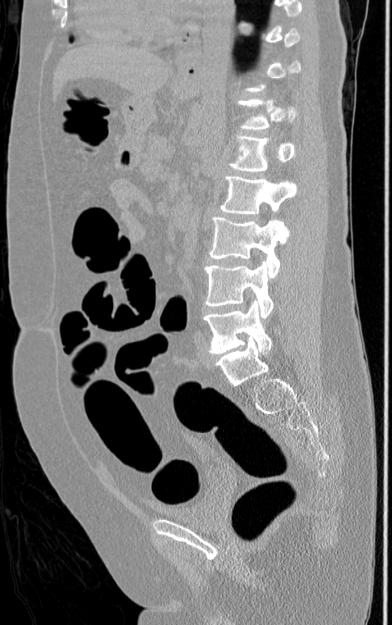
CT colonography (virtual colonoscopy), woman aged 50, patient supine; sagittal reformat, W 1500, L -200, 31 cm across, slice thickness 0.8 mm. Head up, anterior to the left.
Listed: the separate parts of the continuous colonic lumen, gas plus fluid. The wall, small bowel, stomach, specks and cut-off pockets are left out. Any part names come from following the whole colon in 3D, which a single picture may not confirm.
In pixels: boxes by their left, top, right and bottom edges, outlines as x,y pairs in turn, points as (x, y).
The plane lies 2 cm left of the midline. Colon lumen: 7 pieces.
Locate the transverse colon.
(l=64, t=99, r=108, b=145), 2.6 cm wide, gas-filled, no fluid; (l=72, t=207, r=129, b=272), 3.4 cm wide, no fluid.
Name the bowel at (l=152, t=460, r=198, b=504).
Sigmoid colon, 3.1 cm wide, filled with gas.
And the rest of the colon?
Sigmoid colon, outline (93,343,100,343,104,347,104,359,98,367,95,367,92,372,85,375,88,379,82,385,77,385,72,379,73,375,77,373,73,365,73,361,83,348,92,345), 1.8 cm wide, gas only.
Sigmoid colon, outline (98,380,113,383,126,393,146,424,161,453,160,460,149,472,136,469,118,458,89,419,84,397,87,389), 3.6 cm wide, gas-filled, no fluid.
Rectum near the sigmoid colon, outline (189,382,199,384,201,389,214,389,232,402,250,423,262,429,284,457,283,472,265,477,250,474,218,440,215,434,218,425,203,432,182,423,174,397,178,388), 3.3 cm wide, no fluid.
Rectum, outline (278,482,290,485,294,493,291,502,274,515,255,537,250,539,242,537,233,527,232,516,236,503,259,485), 3.0 cm wide, gas only.